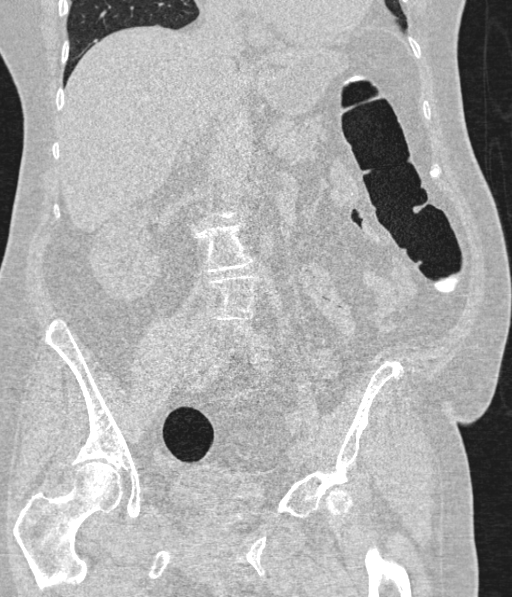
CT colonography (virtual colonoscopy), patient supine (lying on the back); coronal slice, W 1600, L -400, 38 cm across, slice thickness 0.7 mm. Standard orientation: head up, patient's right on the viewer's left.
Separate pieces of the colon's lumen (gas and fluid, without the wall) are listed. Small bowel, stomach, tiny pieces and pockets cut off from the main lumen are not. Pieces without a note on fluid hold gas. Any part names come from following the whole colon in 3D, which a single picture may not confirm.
Pixels: a box is [left, top, right, bottom], an outline [x, y, x, y, ...], a point [x, y].
Colon lumen: 2 pieces.
| Part | Side | Place | Width | Content |
| --- | --- | --- | --- | --- |
| colonic loop | on the patient's right | [163, 407, 212, 461] | 3.5 cm | gas |
| colonic loop | on the patient's left | outline [354, 75, 365, 78, 379, 97, 373, 100, 384, 99, 395, 115, 406, 143, 406, 162, 412, 165, 419, 188, 426, 195, 425, 201, 411, 210, 416, 214, 430, 205, 442, 211, 460, 252, 458, 271, 433, 279, 426, 276, 420, 269, 423, 261, 414, 261, 379, 221, 363, 177, 373, 169, 360, 167, 343, 129, 343, 115, 353, 109, 342, 105, 342, 95, 345, 82] | 3.9 cm | gas-filled; some tagged residue lies along the wall |